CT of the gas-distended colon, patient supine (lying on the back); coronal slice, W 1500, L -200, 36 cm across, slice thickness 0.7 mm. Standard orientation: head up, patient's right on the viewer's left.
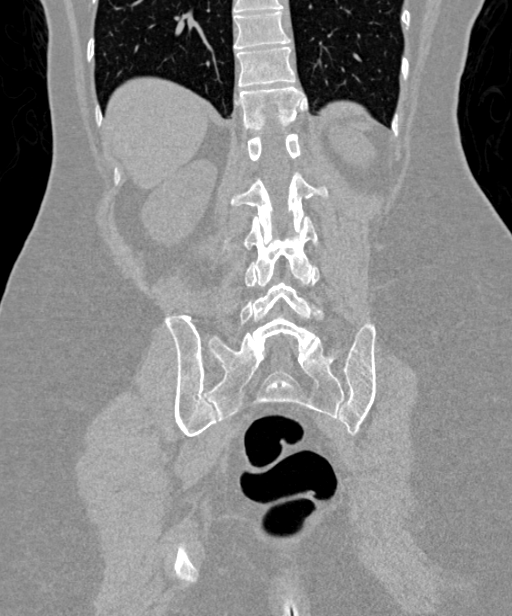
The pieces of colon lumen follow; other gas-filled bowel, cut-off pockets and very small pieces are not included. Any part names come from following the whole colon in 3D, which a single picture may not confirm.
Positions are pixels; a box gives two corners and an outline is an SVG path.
The open lumen of the colon shows in 3 places.
1. Loop of colon: outline M305 450L324 458L330 465L336 483L329 497H315L317 493L314 490L306 489L262 501L248 497L243 491L241 477L244 473H265L283 459Z; 2.7 cm wide; gas only.
2. Loop of colon, near the midline: x1=245 y1=417 x2=302 y2=466; 2.4 cm wide; no fluid.
3. Rectum: x1=264 y1=500 x2=313 y2=535; 2.0 cm wide; no fluid.